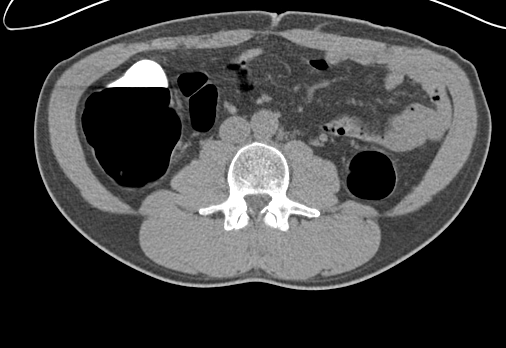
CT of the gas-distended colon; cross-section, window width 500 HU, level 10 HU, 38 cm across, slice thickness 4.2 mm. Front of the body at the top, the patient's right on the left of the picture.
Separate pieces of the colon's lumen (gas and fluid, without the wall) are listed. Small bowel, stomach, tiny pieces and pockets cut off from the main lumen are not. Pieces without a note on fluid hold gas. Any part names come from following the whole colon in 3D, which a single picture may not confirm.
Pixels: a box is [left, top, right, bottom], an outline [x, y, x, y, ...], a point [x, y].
Patient prone: fluid settles along the anterior wall.
Level: about 4 cm above the top of the iliac crests. The open lumen of the colon shows in 2 places.
| Part | Side | Place | Width | Content |
| --- | --- | --- | --- | --- |
| cecum-ascending junction | on the patient's right | [83, 60, 179, 174] | 5.2 cm | 15% of it is fluid, contrast-tagged, about 960 HU, up to 22 mm deep, fluid at [108, 60, 165, 88] |
| descending colon | on the patient's left | [348, 152, 394, 197] | 2.9 cm | gas |
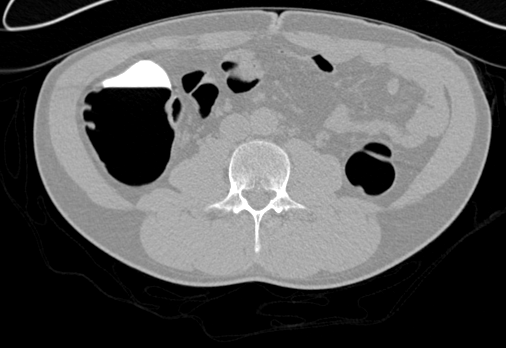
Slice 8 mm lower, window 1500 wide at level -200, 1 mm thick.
Colon lumen: 3 pieces.
| Part | Side | Place | Width | Content |
| --- | --- | --- | --- | --- |
| cecum-ascending junction | on the patient's right | [84, 61, 173, 184] | 5.6 cm | about 15% fluid, tagged (940 HU), up to 22 mm deep, fluid at [102, 61, 169, 89] |
| descending colon | on the patient's left | [346, 152, 394, 194] | 2.4 cm | gas |
| descending colon | on the patient's left | [365, 143, 390, 155] | 0.7 cm | gas |
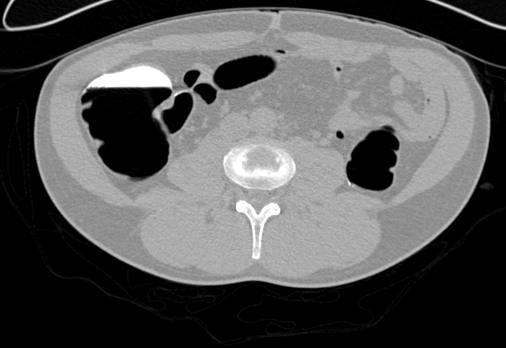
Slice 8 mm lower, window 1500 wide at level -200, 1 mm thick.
Colon lumen: 2 pieces.
| Part | Side | Place | Width | Content |
| --- | --- | --- | --- | --- |
| cecum near the ascending colon | on the patient's right | [82, 65, 170, 177] | 4.5 cm | about 20% fluid, tagged bright, near 940 HU, up to 19 mm deep, fluid at [88, 65, 170, 90] |
| descending colon | on the patient's left | [347, 130, 398, 189] | 2.9 cm | gas |